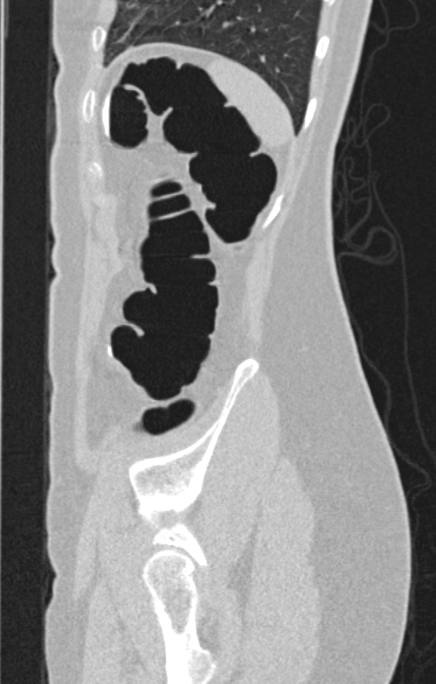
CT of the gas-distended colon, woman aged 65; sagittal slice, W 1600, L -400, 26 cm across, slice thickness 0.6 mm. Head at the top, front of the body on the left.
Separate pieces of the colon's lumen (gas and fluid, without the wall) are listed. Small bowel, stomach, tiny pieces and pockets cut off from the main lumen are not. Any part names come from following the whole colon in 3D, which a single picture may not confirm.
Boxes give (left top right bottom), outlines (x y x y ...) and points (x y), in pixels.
Patient prone: fluid settles along the front wall.
The plane lies 10 cm left of the midline. 5 separate pieces of colon lumen.
| Part | Place | Width | Content |
| --- | --- | --- | --- |
| stretch from the descending colon to the transverse colon | outline (161 57 173 61 176 70 188 64 204 71 225 98 223 107 235 108 257 139 258 146 248 156 265 154 274 165 273 189 242 239 224 241 208 222 207 210 214 210 216 203 209 200 202 184 190 174 190 161 198 152 176 148 164 133 165 120 174 108 171 105 156 114 144 91 125 82 122 88 135 91 136 99 144 106 145 137 130 146 119 144 105 133 105 100 121 85 126 68) | 3.5 cm | a little fluid, tagged (580 HU), up to 6 mm deep, fluid at (102 96 111 137) |
| transverse colon | outline (188 212 196 214 208 243 206 253 189 257 207 259 214 268 213 278 207 283 216 288 213 329 206 336 207 353 194 379 182 384 177 394 156 399 115 357 112 334 119 326 129 326 138 337 144 335 144 330 124 314 124 303 135 292 148 288 152 294 157 293 156 285 145 279 142 246 149 237 152 221) | 4.0 cm | gas only |
| junction of the sigmoid and descending colon | outline (182 400 190 401 193 405 191 413 185 420 158 433 149 432 144 428 143 416 146 411 152 410 153 408 155 410 156 408 163 408 165 410 169 405) | 1.4 cm | filled with gas |
| transverse colon | outline (177 195 184 195 187 198 187 207 179 209 178 211 163 213 162 215 152 217 150 216 149 208 153 202 163 201 164 199 176 197) | 0.8 cm | no fluid |
| transverse colon | (152 183 180 196) | 0.7 cm | gas only |